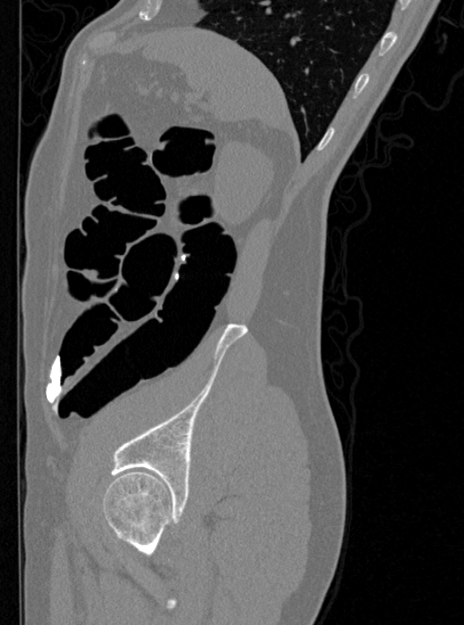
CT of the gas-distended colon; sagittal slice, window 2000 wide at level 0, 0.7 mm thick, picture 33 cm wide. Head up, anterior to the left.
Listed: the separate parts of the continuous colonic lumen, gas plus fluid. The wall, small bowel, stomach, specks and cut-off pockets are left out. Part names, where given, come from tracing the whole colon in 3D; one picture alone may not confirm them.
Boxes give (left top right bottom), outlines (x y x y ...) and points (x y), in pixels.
The fluid lies against the anterior wall of the bowel, so the patient is prone (lying on the front).
The plane lies 9 cm left of the midline. The open lumen of the colon shows in 9 places.
1. Descending colon near the sigmoid colon: outline (212 222 222 229 221 235 231 238 236 256 232 271 224 274 229 278 225 293 213 306 209 326 192 351 175 366 168 366 155 376 141 377 91 415 84 417 72 410 61 417 48 401 47 390 59 390 62 400 122 340 151 319 163 321 158 311 163 309 166 296 178 281 181 265 191 255 183 251 186 244 182 237 185 232); 3.5 cm wide; a little fluid, tagged (1920 HU), up to 10 mm deep, fluid at (47 390 60 411).
2. Sigmoid colon: outline (100 304 108 306 117 316 118 319 109 318 116 323 116 329 105 342 94 344 92 353 81 357 83 362 73 374 63 379 59 387 47 387 52 382 52 364 61 350 67 332 84 312); 2.5 cm wide; about 15% fluid, tagged (2000 HU), up to 11 mm deep, fluid at (47 355 62 387).
3. Transverse colon: outline (99 205 109 212 155 220 153 227 125 242 122 254 113 255 119 260 117 273 105 278 98 277 99 271 94 268 72 268 65 261 69 233 78 229 85 237 88 233 83 228 83 221 90 217 98 223 92 212); 2.5 cm wide; gas only.
4. Transverse colon: outline (69 271 80 273 91 283 100 283 101 285 102 283 114 280 115 282 102 296 98 296 95 293 90 294 86 300 79 300 70 293 67 277 67 273); 1.5 cm wide; filled with gas.
5. Transverse colon near the splenic flexure: (85 138 165 215); 3.2 cm wide; gas only.
6. Splenic flexure running into the transverse colon: (96 115 128 137); 1.6 cm wide; no fluid.
7. Sigmoid colon: outline (159 233 170 237 175 244 176 254 172 256 170 276 162 292 149 298 155 302 152 309 137 319 127 320 109 299 121 286 128 285 122 268 130 249); 3.4 cm wide; gas only.
8. Descending colon: (153 126 214 175); 2.9 cm wide; no fluid.
9. Descending colon: (180 196 211 223); 1.8 cm wide; no fluid.